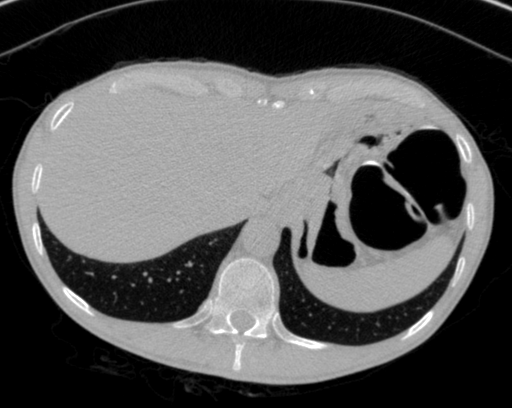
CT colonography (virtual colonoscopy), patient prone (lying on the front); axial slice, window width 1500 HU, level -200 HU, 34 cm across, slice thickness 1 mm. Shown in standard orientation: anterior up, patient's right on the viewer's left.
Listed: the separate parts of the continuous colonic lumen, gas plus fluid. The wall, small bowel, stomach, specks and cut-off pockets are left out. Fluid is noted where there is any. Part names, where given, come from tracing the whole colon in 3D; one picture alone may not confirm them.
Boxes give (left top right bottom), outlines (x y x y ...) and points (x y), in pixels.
The slice lies about 18 cm above the top of the iliac crests. The open lumen of the colon shows in 2 places.
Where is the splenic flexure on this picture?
On the patient's left, outline (367 160 378 163 382 182 403 197 403 207 411 219 425 225 418 238 399 248 369 245 353 228 350 217 352 182), 3.7 cm wide, a little fluid, contrast-tagged, about 360 HU, up to 5 mm deep, fluid at (362 160 378 167); on the patient's left, outline (424 126 442 132 451 141 464 182 457 215 450 217 444 204 438 202 432 207 437 213 437 222 429 220 413 195 385 166 394 168 389 154), 4.2 cm wide, a trace of fluid.